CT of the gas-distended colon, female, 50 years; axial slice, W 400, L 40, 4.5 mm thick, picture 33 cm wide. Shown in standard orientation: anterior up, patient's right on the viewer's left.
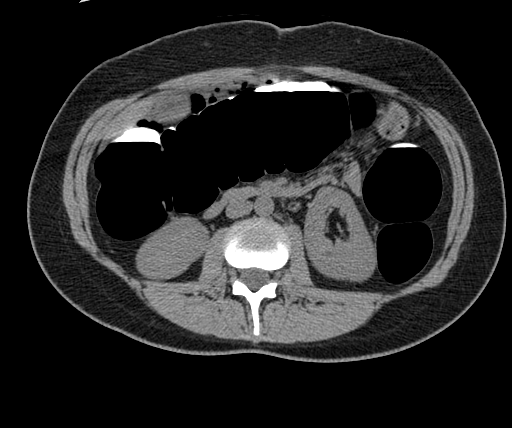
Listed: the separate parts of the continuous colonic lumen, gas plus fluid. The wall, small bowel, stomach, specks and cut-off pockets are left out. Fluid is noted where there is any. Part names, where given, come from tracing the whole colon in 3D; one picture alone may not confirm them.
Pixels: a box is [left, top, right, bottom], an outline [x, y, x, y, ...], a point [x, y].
The fluid lies against the anterior wall of the bowel, so the patient is prone (lying on the front).
Level: about 7 cm above the top of the iliac crests. Colon lumen: 4 pieces.
1. Transverse colon running into the right colic (hepatic) flexure, across the midline: outline [281, 82, 323, 83, 337, 90, 345, 101, 348, 125, 344, 136, 313, 166, 293, 170, 283, 161, 280, 171, 269, 172, 263, 167, 262, 173, 251, 180, 237, 174, 233, 184, 223, 188, 218, 184, 210, 203, 196, 211, 177, 209, 172, 192, 170, 207, 162, 195, 162, 208, 155, 212, 153, 228, 138, 236, 122, 238, 105, 228, 98, 214, 103, 179, 96, 165, 115, 140, 131, 129, 150, 129, 157, 134, 157, 149, 163, 154, 165, 132, 177, 134, 180, 124, 193, 116, 199, 118, 206, 109]; 5.3 cm wide; 5% of it is fluid, contrast-tagged, about 1020 HU, up to 8 mm deep, fluid at [254, 82, 338, 94] and [114, 128, 158, 144].
2. Transverse colon, on the patient's left: [352, 97, 369, 121]; 1.1 cm wide.
3. Transverse colon, on the patient's left: [364, 144, 440, 221]; 4.5 cm wide; under 5% fluid, tagged bright, near 520 HU, up to 3 mm deep, fluid at [392, 144, 417, 148].
4. Descending colon, on the patient's left: [378, 224, 430, 280]; 3.2 cm wide.